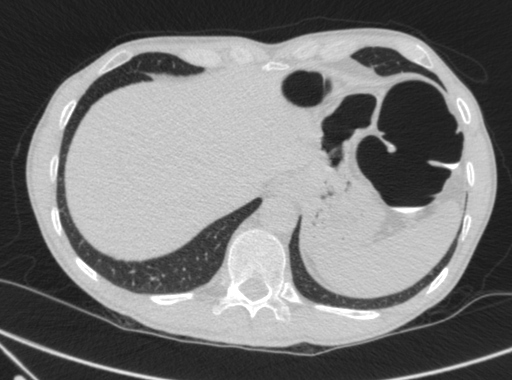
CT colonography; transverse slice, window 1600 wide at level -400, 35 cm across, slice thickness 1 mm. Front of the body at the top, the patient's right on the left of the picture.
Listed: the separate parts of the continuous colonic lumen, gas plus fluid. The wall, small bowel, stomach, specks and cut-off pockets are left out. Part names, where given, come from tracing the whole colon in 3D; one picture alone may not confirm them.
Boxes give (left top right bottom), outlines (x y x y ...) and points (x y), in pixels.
The fluid lies against the posterior wall of the bowel, so the patient is supine (face up).
Height: about 18 cm above the top of the iliac crests. 2 separate pieces of colon lumen.
1. Transverse colon, on the patient's left: (283 71 322 105); 2.3 cm wide; filled with gas.
2. Splenic flexure, on the patient's left: outline (409 81 423 82 436 89 455 121 454 133 461 133 462 141 457 160 426 161 449 174 440 190 428 196 432 198 422 209 405 213 391 209 362 171 357 153 368 136 377 138 390 154 397 150 395 144 383 137 386 133 379 129 378 121 389 91); 4.5 cm wide; a little fluid, contrast-tagged, about 370 HU, up to 6 mm deep, fluid at (391 205 423 213).
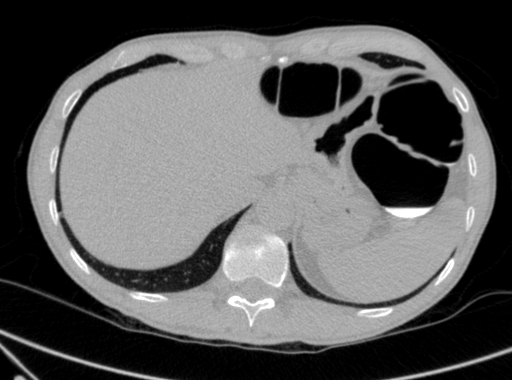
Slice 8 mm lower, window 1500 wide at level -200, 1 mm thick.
The open lumen of the colon shows in 5 places.
1. Transverse colon, near the midline: (261 67 278 101); 1.1 cm wide; no fluid.
2. Transverse colon, on the patient's left: (279 63 337 116); 3.5 cm wide; gas only.
3. Transverse colon, on the patient's left: (340 69 360 103); 1.2 cm wide; no fluid.
4. Splenic flexure, on the patient's left: outline (367 134 384 138 412 158 447 169 442 192 430 210 408 218 385 209 353 164 353 148); 4.1 cm wide; fluid fills about 10%, tagged bright, near 690 HU, up to 10 mm deep, fluid at (385 205 432 218).
5. Splenic flexure, on the patient's left: (377 81 462 161); 4.2 cm wide; gas-filled, no fluid.
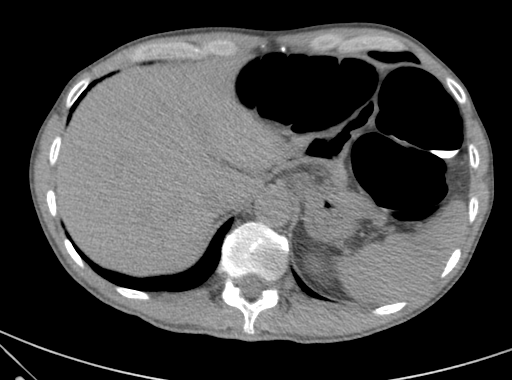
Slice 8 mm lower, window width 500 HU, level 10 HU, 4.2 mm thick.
The open lumen of the colon shows in 5 places.
1. Transverse colon, near the midline: (239 63 257 103); 1.1 cm wide; gas-filled, no fluid.
2. Transverse colon, on the patient's left: (258 55 375 129); 4.7 cm wide; gas-filled, no fluid.
3. Descending colon near the splenic flexure, on the patient's left: (352 134 446 207); 4.0 cm wide; gas, with bright residue at its wall.
4. Splenic flexure, on the patient's left: (377 69 461 148); 4.5 cm wide; gas-filled; some tagged residue lies along the wall.
5. Descending colon near the splenic flexure, on the patient's left: (399 210 430 218); 0.4 cm wide; no fluid.